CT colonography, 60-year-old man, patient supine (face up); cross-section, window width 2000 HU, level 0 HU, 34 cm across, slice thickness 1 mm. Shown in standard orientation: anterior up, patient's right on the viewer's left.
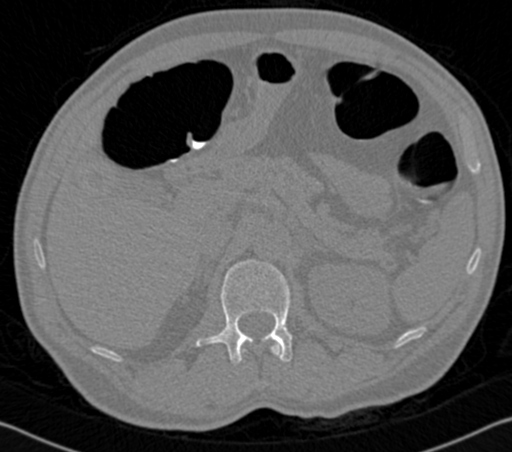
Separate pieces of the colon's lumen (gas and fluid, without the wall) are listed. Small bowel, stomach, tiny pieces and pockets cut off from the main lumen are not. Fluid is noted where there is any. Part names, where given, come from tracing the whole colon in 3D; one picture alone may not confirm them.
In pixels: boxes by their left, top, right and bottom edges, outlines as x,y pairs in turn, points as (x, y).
Level: about 11 cm above the top of the iliac crests. 3 separate pieces of colon lumen.
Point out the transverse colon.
On the patient's left, (l=328, t=63, r=418, b=138), 3.6 cm wide.
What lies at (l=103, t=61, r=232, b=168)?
Hepatic flexure, 4.9 cm wide, gas, with bright residue at its wall.
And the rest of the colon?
Descending colon near the splenic flexure, on the patient's left, (l=399, t=132, r=456, b=186), 2.7 cm wide.
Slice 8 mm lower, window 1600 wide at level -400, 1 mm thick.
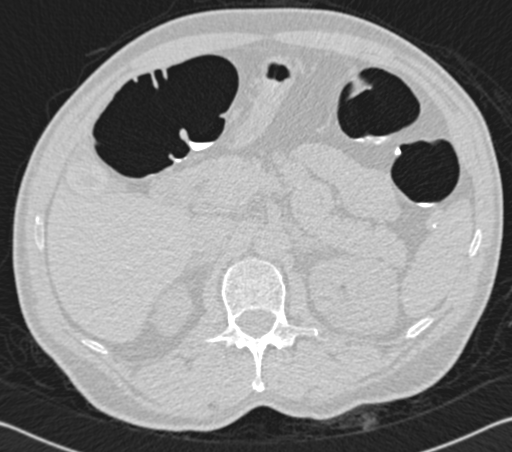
The open lumen of the colon shows in 3 places.
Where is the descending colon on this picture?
On the patient's left, (l=392, t=140, r=458, b=201), 3.8 cm wide, gas-filled; some tagged residue lies along the wall.
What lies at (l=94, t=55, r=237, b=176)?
Hepatic flexure running into the ascending colon, 5.1 cm wide, gas, with bright residue at its wall.
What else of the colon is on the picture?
Transverse colon, on the patient's left, (l=338, t=68, r=418, b=137), 3.2 cm wide, gas-filled; some tagged residue lies along the wall.
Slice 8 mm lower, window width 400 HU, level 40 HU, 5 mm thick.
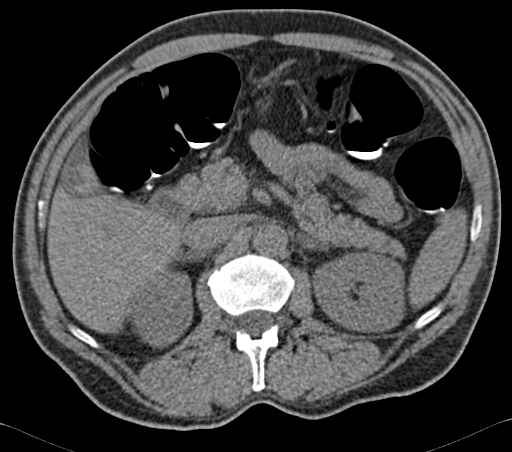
4 separate pieces of colon lumen.
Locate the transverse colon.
On the patient's left, outline (354,126,359,129,363,129,377,145,377,148,380,149,378,155,366,158,356,156,350,152,350,148,347,145,346,141,346,134), 1.6 cm wide, fluid fills about 30%, tagged bright, near 1030 HU, up to 7 mm deep, fluid at (l=350, t=148, r=380, b=158); on the patient's left, (l=354, t=66, r=420, b=137), 3.4 cm wide.
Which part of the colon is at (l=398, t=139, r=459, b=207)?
Descending colon near the splenic flexure, 3.8 cm wide.
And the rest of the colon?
Hepatic flexure running into the ascending colon, on the patient's right, outline (202,55,229,60,238,78,237,91,222,125,217,124,212,114,200,115,216,131,213,138,190,140,173,118,171,128,187,148,180,153,172,144,166,146,177,157,171,166,156,172,150,164,148,177,126,187,106,181,94,157,121,172,92,139,94,122,106,101,132,79,145,90,141,77,148,74,160,100,169,107,171,82,168,78,161,80,154,72), 4.8 cm wide, gas, with bright residue at its wall.